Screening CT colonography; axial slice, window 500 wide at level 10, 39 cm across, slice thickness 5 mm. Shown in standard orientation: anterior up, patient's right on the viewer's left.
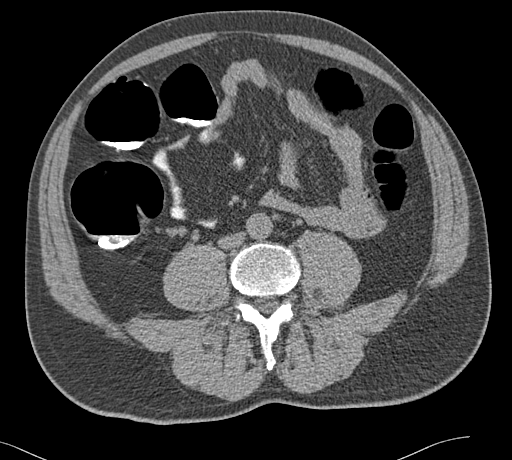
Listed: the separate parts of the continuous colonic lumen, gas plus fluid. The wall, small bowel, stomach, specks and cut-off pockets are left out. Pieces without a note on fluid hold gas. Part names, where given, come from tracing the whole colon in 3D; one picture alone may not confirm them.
In pixels: boxes by their left, top, right and bottom edges, outlines as x,y pairs in turn, points as (x, y).
The fluid lies against the posterior wall of the bowel, so the patient is supine (lying on the back).
The slice lies about 1 cm above the iliac crests. The open lumen of the colon shows in 6 places.
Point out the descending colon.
On the patient's left, (l=374, t=105, r=411, b=147), 2.8 cm wide.
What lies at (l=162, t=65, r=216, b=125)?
Transverse colon, 3.6 cm wide, fluid fills about 10%, tagged (760 HU), up to 8 mm deep, fluid at (l=175, t=116, r=211, b=125).
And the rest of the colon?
Ascending colon near the cecum, on the patient's right, (l=71, t=163, r=162, b=249), 4.1 cm wide, about 10% fluid, tagged bright, near 520 HU, up to 13 mm deep, fluid at (l=92, t=233, r=136, b=249).
Transverse colon, on the patient's right, (l=88, t=77, r=157, b=149), 3.9 cm wide, about 10% fluid, tagged (900 HU), up to 8 mm deep, fluid at (l=101, t=140, r=140, b=149).
Transverse colon, on the patient's left, (l=319, t=70, r=358, b=105), 2.2 cm wide.
Junction of the sigmoid and descending colon, on the patient's left, (l=376, t=165, r=401, b=205), 1.2 cm wide.